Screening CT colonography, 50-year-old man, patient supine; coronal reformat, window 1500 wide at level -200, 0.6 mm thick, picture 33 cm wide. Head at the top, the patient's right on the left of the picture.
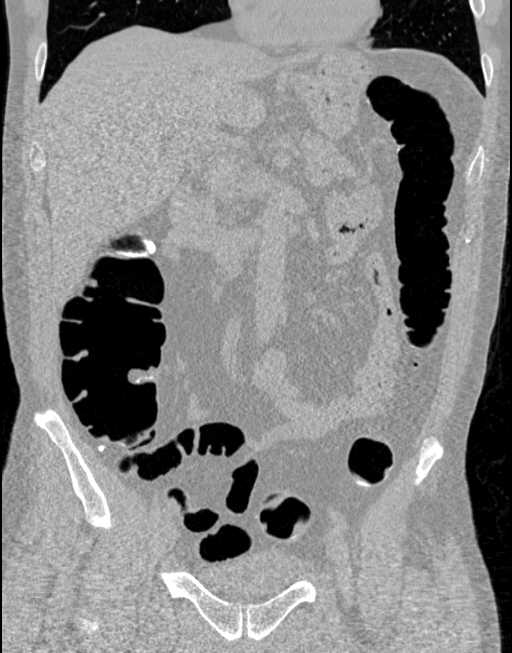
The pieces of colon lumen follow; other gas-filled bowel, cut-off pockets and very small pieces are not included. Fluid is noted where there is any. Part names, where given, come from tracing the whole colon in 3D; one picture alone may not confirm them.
Boxes give (left top right bottom), outlines (x y x y ...) and points (x y), in pixels.
Colon lumen: 5 pieces.
| Part | Side | Place | Width | Content |
| --- | --- | --- | --- | --- |
| cecum near the ascending colon | on the patient's right | (60 257 164 440) | 4.4 cm | gas |
| ascending colon | on the patient's right | (109 238 153 255) | 1.0 cm | both gas and fluid |
| sigmoid colon | near the midline | outline (287 498 297 499 303 503 309 511 306 517 299 516 296 519 287 537 279 537 268 532 268 524 266 521 261 521 261 513 265 509 266 511 268 509 269 511 274 511) | 1.6 cm | gas |
| junction of the sigmoid and descending colon | on the patient's left | (349 438 391 482) | 2.3 cm | gas, with bright residue at its wall |
| descending colon running into the left colic (splenic) flexure | on the patient's left | outline (381 76 393 77 435 100 452 136 452 178 441 202 445 224 440 227 448 245 444 252 450 282 443 291 449 297 447 305 440 308 442 321 430 340 421 346 410 339 408 332 415 330 406 325 409 316 400 301 405 285 399 279 402 262 396 244 395 209 404 178 399 152 406 144 398 143 391 131 394 120 379 114 367 94 371 82) | 3.2 cm | gas |